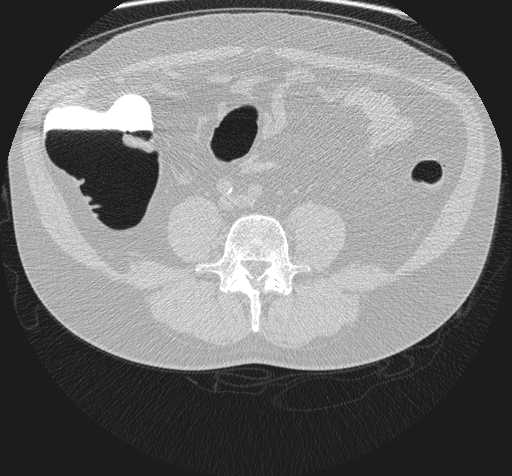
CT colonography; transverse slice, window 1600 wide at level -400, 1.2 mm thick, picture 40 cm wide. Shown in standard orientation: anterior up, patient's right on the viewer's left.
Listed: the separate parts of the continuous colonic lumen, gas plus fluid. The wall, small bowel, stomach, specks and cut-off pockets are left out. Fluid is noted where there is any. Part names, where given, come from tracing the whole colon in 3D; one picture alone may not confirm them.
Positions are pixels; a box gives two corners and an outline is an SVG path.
Patient prone (face down): fluid settles along the anterior wall.
The slice lies about 2 cm above the iliac crests. Colon lumen: 4 pieces.
Stretch from the ascending colon to the cecum, on the patient's right, at outline M124 95L126 130L121 132V143L144 153H156L157 177L138 222L119 229L104 223L93 210L102 205L90 204L93 198L82 192L80 186L85 178H77L51 159L46 149L45 124L55 107L79 106L105 112Z: 5.3 cm wide, 25% of it is fluid, contrast-tagged, about 900 HU, up to 30 mm deep, fluid at x1=45 y1=95 x2=126 y2=133. Cecum, on the patient's right, at x1=130 y1=94 x2=151 y2=138: 1.7 cm wide, filled with fluid, tagged (980 HU). Sigmoid colon, near the midline, at x1=211 y1=107 x2=256 y2=160: 3.0 cm wide. Descending colon, on the patient's left, at x1=412 y1=161 x2=441 y2=182: 1.6 cm wide.
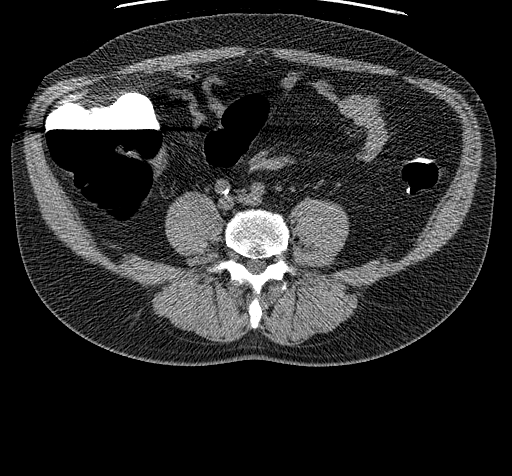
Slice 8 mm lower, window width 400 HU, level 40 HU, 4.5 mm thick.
3 separate pieces of colon lumen.
Ascending colon running into the cecum, on the patient's right, at outline M131 93L149 101L160 140L150 153L137 144L131 148L126 138L112 147V157L148 171L149 185L139 200L106 207L110 200L93 201L83 193L92 185L90 180L77 185L75 175L79 172L55 159L47 137L48 118L67 103L92 111L110 107L121 96Z: 4.7 cm wide, 35% of it is fluid, tagged (940 HU), up to 31 mm deep, fluid at x1=48 y1=93 x2=157 y2=132. Sigmoid colon, near the midline, at outline M252 96L263 99L266 105V114L257 132L246 140L245 149L232 164L225 166L212 161L205 148L207 137L211 133L220 137L226 132L229 133L222 122L224 114L237 102Z: 2.7 cm wide. Descending colon, on the patient's left, at outline M417 163L422 165L424 164L428 169L434 171L436 173V179L430 185H425L422 187L420 186L416 188L414 192H411V190L414 187L411 184V180L406 175L405 170L408 165Z: 1.6 cm wide, gas-filled; some tagged residue lies along the wall.
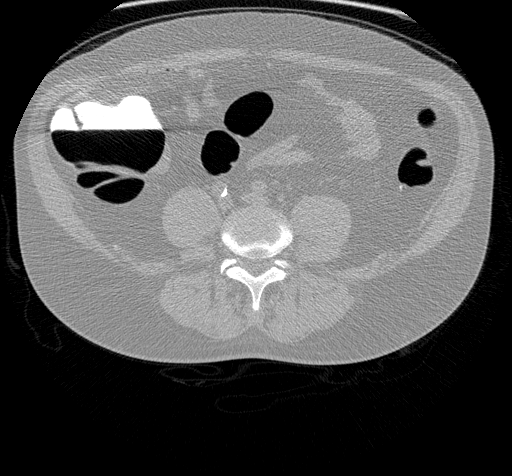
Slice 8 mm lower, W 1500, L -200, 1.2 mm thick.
7 separate pieces of colon lumen.
Cecum, on the patient's right, at x1=52 y1=96 x2=164 y2=171: 4.8 cm wide, fluid fills about 50%, tagged (920 HU), up to 30 mm deep, fluid at x1=52 y1=96 x2=160 y2=133. Ascending colon, on the patient's right, at x1=78 y1=172 x2=114 y2=186: 1.1 cm wide. Ascending colon, on the patient's right, at x1=95 y1=179 x2=143 y2=202: 1.7 cm wide. Sigmoid colon, on the patient's right, at x1=201 y1=131 x2=238 y2=174: 2.5 cm wide. Sigmoid colon, near the midline, at x1=224 y1=92 x2=272 y2=135: 2.7 cm wide. Descending colon near the sigmoid colon, on the patient's left, at x1=398 y1=149 x2=431 y2=185: 1.7 cm wide. Junction of the sigmoid and descending colon, on the patient's left, at x1=419 y1=109 x2=434 y2=125: 1.1 cm wide.